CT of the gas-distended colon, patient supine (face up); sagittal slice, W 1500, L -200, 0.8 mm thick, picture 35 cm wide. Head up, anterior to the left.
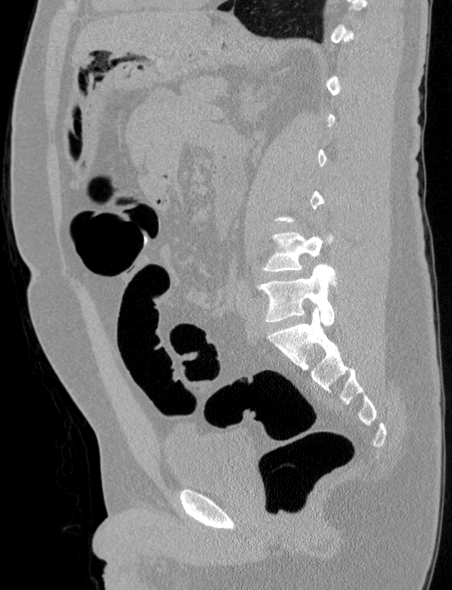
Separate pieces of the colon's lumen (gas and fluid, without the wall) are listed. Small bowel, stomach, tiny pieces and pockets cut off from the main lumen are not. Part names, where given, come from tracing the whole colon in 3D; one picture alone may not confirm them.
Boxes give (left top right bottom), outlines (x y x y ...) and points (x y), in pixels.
The plane lies 2 cm left of the midline. The open lumen of the colon shows in 6 places.
1. Transverse colon: (71 205 157 275); 4.4 cm wide; gas-filled, no fluid.
2. Transverse colon: (89 178 110 201); 1.5 cm wide; filled with gas.
3. Sigmoid colon: outline (148 265 162 268 169 282 161 294 151 297 152 307 157 311 154 334 158 338 152 349 163 348 171 362 172 381 179 380 193 396 194 408 188 414 164 414 134 379 118 344 123 296 135 275); 3.0 cm wide; filled with gas.
4. Sigmoid colon: outline (178 325 195 326 205 334 206 344 213 346 218 371 211 379 190 380 186 375 186 365 183 362 195 360 200 350 192 350 182 354 176 351 171 342 171 333); 2.1 cm wide; gas only.
5. Upper rectum or lowest sigmoid colon: outline (264 371 281 375 310 405 315 416 309 427 277 439 268 434 265 425 255 418 256 411 249 407 241 412 241 419 236 423 223 427 207 420 205 406 212 395 236 381 249 385 254 375); 3.6 cm wide; gas only.
6. Rectum: outline (316 433 345 438 353 449 351 457 322 474 305 493 304 503 296 510 279 507 276 512 269 511 260 460 280 447); 4.1 cm wide; filled with gas.